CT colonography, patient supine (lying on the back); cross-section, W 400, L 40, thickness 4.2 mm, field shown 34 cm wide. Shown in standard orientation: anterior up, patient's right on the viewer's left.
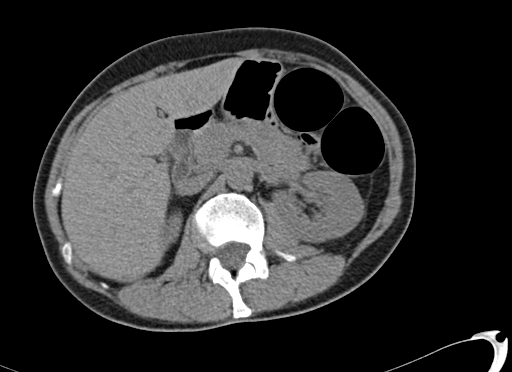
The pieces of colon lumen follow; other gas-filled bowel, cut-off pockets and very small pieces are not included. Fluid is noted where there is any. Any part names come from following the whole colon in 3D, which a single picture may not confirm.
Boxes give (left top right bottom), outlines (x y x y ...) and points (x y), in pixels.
The slice lies about 8 cm above the iliac crests. Colon lumen: 2 pieces.
| Part | Side | Place | Width |
| --- | --- | --- | --- |
| transverse colon | on the patient's left | (276 70 341 129) | 3.9 cm |
| descending colon | on the patient's left | (322 109 382 172) | 3.8 cm |